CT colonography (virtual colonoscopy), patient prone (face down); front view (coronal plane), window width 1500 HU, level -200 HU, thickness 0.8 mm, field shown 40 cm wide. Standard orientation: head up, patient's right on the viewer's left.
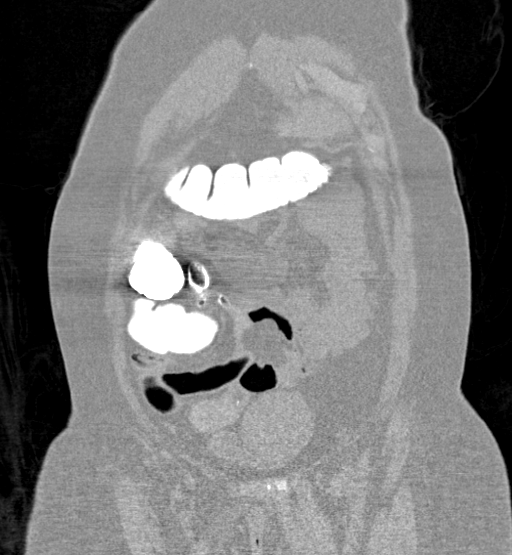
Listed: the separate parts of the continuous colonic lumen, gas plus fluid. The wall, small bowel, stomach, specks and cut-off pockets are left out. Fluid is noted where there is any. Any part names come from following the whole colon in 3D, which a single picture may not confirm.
Pixels: a box is [left, top, right, bottom], an outline [x, y, x, y, ...], a point [x, y].
The open lumen of the colon shows in 2 places.
Sigmoid colon and cecum, joined on this picture, on the patient's right, at outline [146, 236, 168, 243, 186, 279, 182, 288, 158, 299, 157, 304, 174, 303, 186, 310, 203, 307, 198, 311, 217, 324, 211, 342, 194, 352, 157, 353, 128, 333, 133, 302, 152, 298, 145, 289, 134, 288, 128, 279, 129, 248, 135, 240]: 3.7 cm wide, fluid-filled, almost no gas, tagged bright, near 2120 HU. Transverse colon, across the midline, at [163, 152, 329, 219]: 4.0 cm wide, filled with fluid, tagged bright, near 700 HU.